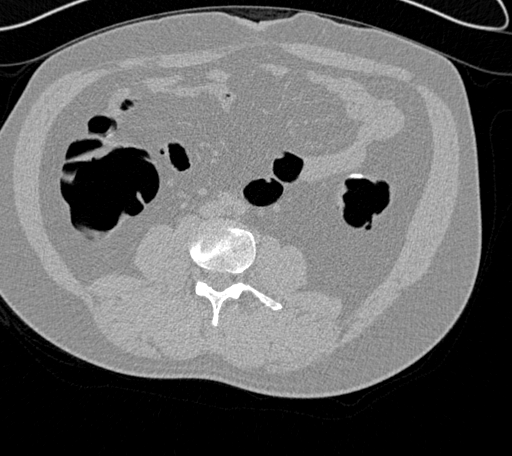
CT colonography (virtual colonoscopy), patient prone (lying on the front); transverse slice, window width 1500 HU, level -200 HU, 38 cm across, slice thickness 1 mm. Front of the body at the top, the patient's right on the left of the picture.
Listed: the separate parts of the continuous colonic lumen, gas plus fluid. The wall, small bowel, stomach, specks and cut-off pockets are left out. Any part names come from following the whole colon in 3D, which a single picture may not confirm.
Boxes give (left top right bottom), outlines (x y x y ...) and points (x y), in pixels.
The slice lies about 3 cm above the iliac crests. The open lumen of the colon shows in 3 places.
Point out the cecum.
Cecum near the ascending colon, on the patient's right, (61 148 158 230), 4.4 cm wide, no fluid; on the patient's right, outline (84 140 97 140 100 142 101 145 66 158 66 154 70 145 72 143), 0.9 cm wide, filled with gas.
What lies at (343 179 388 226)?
Descending colon, 2.6 cm wide, gas-filled; some tagged residue lies along the wall.
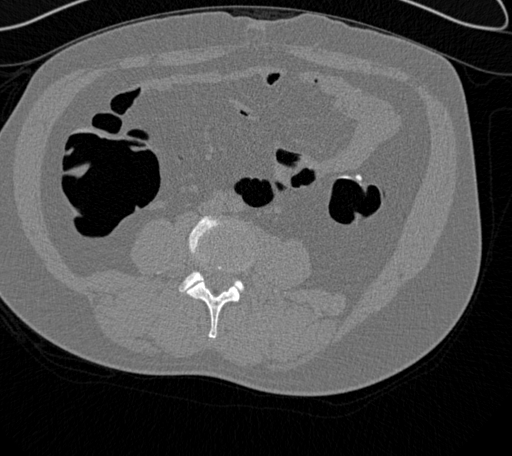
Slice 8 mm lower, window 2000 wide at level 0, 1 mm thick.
Colon lumen: 3 pieces.
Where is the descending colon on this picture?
On the patient's left, (329 179 380 223), 2.3 cm wide, gas, with bright residue at its wall.
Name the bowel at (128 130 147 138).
Cecum, 0.6 cm wide, gas-filled, no fluid.
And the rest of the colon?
Cecum near the ascending colon, on the patient's right, (62 129 159 236), 4.6 cm wide, under 5% fluid, tagged bright, near 240 HU, up to 4 mm deep, fluid at (76 129 90 133).
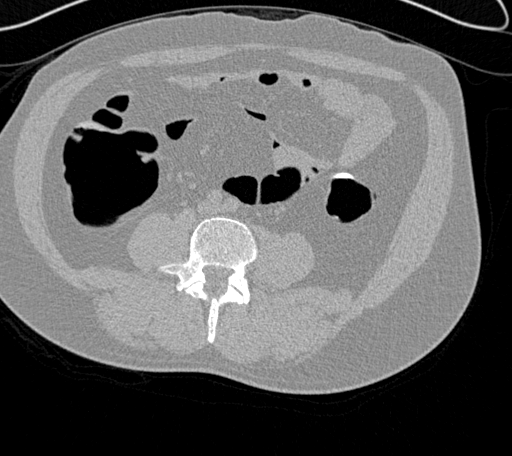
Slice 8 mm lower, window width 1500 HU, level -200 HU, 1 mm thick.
2 separate pieces of colon lumen.
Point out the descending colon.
On the patient's left, (327 179 370 221), 2.8 cm wide, gas-filled; some tagged residue lies along the wall.
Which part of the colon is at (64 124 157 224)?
Cecum near the ascending colon, 5.6 cm wide, a little fluid, up to 5 mm deep, fluid at (80 124 94 129).